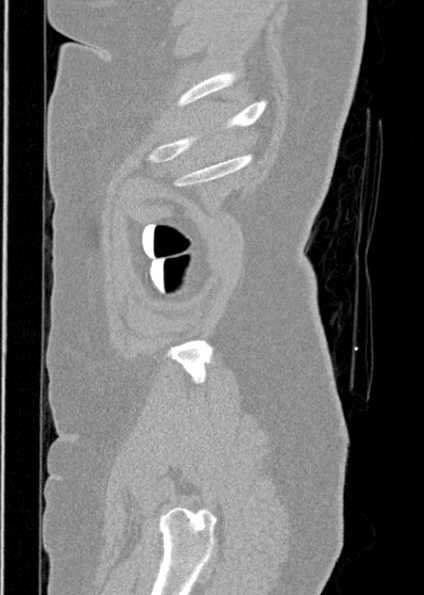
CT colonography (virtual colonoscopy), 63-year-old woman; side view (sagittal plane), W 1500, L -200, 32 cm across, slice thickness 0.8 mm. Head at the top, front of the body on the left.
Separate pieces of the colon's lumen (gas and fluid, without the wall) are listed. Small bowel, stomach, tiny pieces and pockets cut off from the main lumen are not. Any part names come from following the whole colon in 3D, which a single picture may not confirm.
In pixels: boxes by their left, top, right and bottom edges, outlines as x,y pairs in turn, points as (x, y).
Position: prone, as the fluid layers on the anterior side.
The plane lies 13 cm right of the midline. Colon lumen: one piece.
| Part | Place | Width | Content |
| --- | --- | --- | --- |
| hepatic flexure running into the ascending colon | (l=143, t=225, r=189, b=291) | 2.4 cm | fluid fills about 35%, tagged bright, near 1150 HU, fluid at (l=143, t=225, r=165, b=290) |